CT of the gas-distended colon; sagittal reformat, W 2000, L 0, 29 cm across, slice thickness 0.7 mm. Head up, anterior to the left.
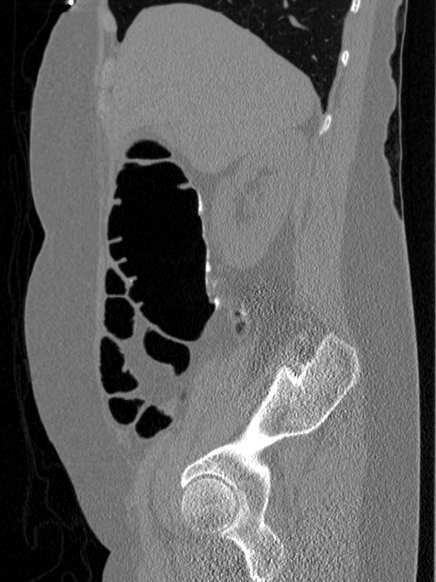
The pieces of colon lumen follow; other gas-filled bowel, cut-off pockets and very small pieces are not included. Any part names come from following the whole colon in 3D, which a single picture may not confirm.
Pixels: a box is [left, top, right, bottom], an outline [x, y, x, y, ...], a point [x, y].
Patient supine (face up): fluid settles along the back wall.
The plane lies 6 cm right of the midline. 2 separate pieces of colon lumen.
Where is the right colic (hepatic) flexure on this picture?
[127, 141, 169, 158], 1.2 cm wide, gas only.
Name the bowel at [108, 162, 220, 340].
Ascending colon near the cecum, 5.3 cm wide, a little fluid, tagged bright, near 400 HU, fluid at [197, 196, 202, 215], [201, 223, 206, 235], [204, 250, 213, 288] and [207, 295, 220, 305].